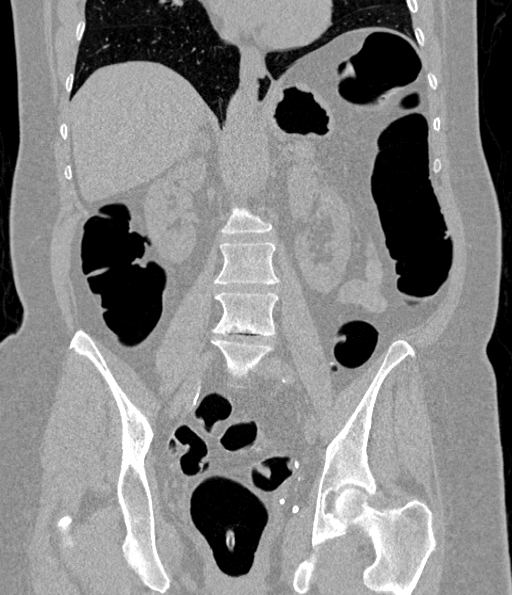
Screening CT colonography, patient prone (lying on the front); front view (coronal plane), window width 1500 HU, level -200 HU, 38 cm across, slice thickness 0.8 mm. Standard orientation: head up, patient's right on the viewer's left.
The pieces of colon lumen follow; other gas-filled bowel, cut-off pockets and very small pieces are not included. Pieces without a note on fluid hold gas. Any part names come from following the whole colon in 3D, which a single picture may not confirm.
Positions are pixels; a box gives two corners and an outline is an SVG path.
The open lumen of the colon shows in 9 places.
Stretch from the hepatic flexure to the cecum-ascending junction, on the patient's right, at outline M109 205H123L129 215L128 233L136 232L149 242H143L142 255L136 256L131 265L145 269L149 262H154L165 276L160 315L151 331L134 344L121 341L108 326L103 316L108 309L102 306L101 294L92 291L88 281L110 268L84 273L82 267L84 226L93 216L110 219L109 214L100 210Z: 4.3 cm wide. Rectum at x1=191 y1=478 x2=267 y2=575: 4.8 cm wide. Sigmoid colon near the rectum, on the patient's right, at outline M214 393L228 402L230 405V411L225 418H218L215 420L207 430L204 419L201 416H197L196 411L201 402L206 397L213 395Z: 1.8 cm wide. Sigmoid colon, near the midline, at x1=221 y1=422 x2=256 y2=449: 1.7 cm wide. Sigmoid colon, near the midline, at outline M274 457H279L280 459H284L286 457L287 460L285 462V465L287 469L291 472L290 475L287 476L272 490H264L263 488L255 484L252 475L255 471L259 473L262 477L269 480L272 474L271 468L268 464L264 462L269 459H273Z: 1.2 cm wide. Junction of the sigmoid and descending colon, on the patient's left, at x1=334 y1=321 x2=377 y2=367: 2.2 cm wide. Left colic (splenic) flexure, on the patient's left, at outline M375 32L404 39L417 55L420 68L412 81L394 85L367 102H353L341 95L339 84L347 78L356 77L350 59L361 50L366 38Z: 4.0 cm wide. Transverse colon near the left colic (splenic) flexure, on the patient's left, at x1=371 y1=113 x2=451 y2=296: 4.5 cm wide. Transverse colon near the left colic (splenic) flexure, on the patient's left, at x1=402 y1=94 x2=417 y2=108: 1.0 cm wide.